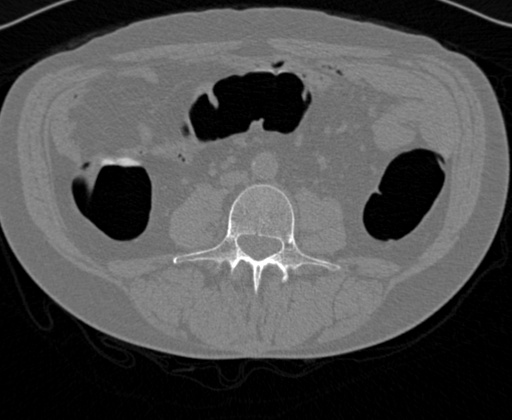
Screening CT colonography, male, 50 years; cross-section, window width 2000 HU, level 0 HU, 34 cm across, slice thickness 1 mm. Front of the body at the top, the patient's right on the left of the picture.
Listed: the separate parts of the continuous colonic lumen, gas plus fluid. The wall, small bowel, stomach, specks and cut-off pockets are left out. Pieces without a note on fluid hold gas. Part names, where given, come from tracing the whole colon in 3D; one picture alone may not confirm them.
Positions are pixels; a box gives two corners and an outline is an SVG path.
Position: prone, as the fluid layers on the front side.
Level: about 3 cm above the iliac crests. Colon lumen: 3 pieces.
1. Ascending colon, on the patient's right: x1=73 y1=158 x2=150 y2=239; 3.9 cm wide; fluid fills about 5%, contrast-tagged, about 460 HU, up to 7 mm deep, fluid at x1=100 y1=158 x2=140 y2=167.
2. Transverse colon, across the midline: x1=190 y1=69 x2=310 y2=139; 3.4 cm wide; a little fluid, up to 4 mm deep, fluid at x1=265 y1=69 x2=283 y2=74.
3. Descending colon, on the patient's left: x1=364 y1=149 x2=443 y2=239; 3.7 cm wide.
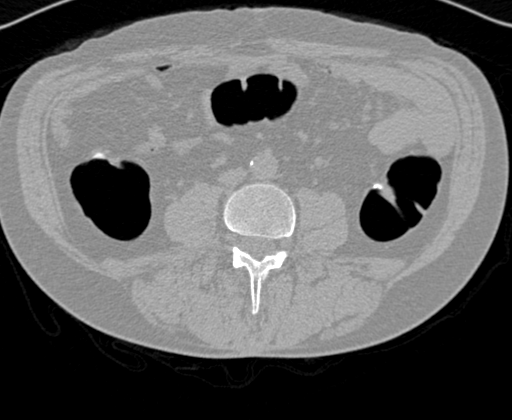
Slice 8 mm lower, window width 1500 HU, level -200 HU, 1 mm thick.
Colon lumen: 3 pieces.
1. Ascending colon, on the patient's right: x1=71 y1=155 x2=150 y2=239; 4.1 cm wide; a trace of fluid.
2. Transverse colon, near the midline: x1=211 y1=75 x2=295 y2=125; 2.4 cm wide.
3. Descending colon, on the patient's left: outline M406 157H426L437 163L440 174L435 193L426 208L413 201L421 215L413 226L391 239H374L361 225V208L377 184L383 188H377L376 193L403 216L396 192L389 183L388 172L395 162Z; 2.9 cm wide; under 5% fluid, contrast-tagged, about 640 HU, up to 5 mm deep, fluid at x1=372 y1=184 x2=383 y2=190.
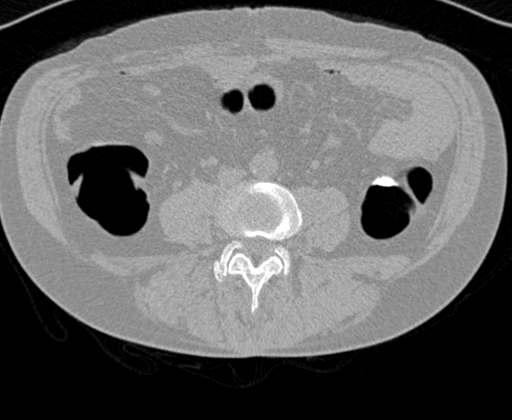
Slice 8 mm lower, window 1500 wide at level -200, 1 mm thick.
5 separate pieces of colon lumen.
1. Ascending colon, on the patient's right: x1=68 y1=146 x2=148 y2=234; 3.6 cm wide.
2. Transverse colon, near the midline: x1=223 y1=91 x2=242 y2=111; 1.1 cm wide.
3. Transverse colon, near the midline: x1=249 y1=85 x2=274 y2=108; 1.4 cm wide.
4. Descending colon, on the patient's left: x1=362 y1=176 x2=410 y2=238; 2.9 cm wide; 10% of it is fluid, tagged (1320 HU), up to 8 mm deep, fluid at x1=372 y1=176 x2=397 y2=187.
5. Descending colon, on the patient's left: x1=408 y1=168 x2=431 y2=202; 1.4 cm wide.